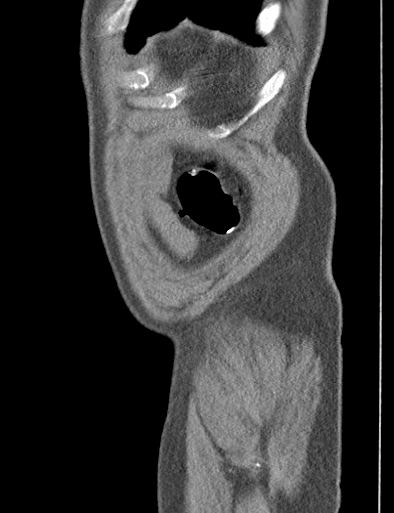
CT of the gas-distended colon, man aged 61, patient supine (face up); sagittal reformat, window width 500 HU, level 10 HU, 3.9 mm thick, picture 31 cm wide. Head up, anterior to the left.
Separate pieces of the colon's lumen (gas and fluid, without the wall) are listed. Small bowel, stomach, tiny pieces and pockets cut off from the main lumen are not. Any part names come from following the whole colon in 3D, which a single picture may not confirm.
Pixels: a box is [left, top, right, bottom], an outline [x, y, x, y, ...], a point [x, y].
The plane lies 14 cm left of the midline. Colon lumen: one piece.
1. Descending colon: outline [205, 172, 216, 179, 221, 193, 230, 199, 230, 204, 236, 213, 235, 224, 223, 232, 204, 224, 188, 212, 180, 214, 185, 208, 180, 194, 184, 178, 196, 177]; 3.0 cm wide; gas, with bright residue at its wall.